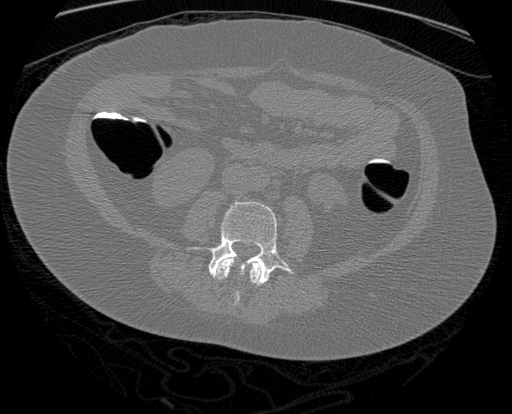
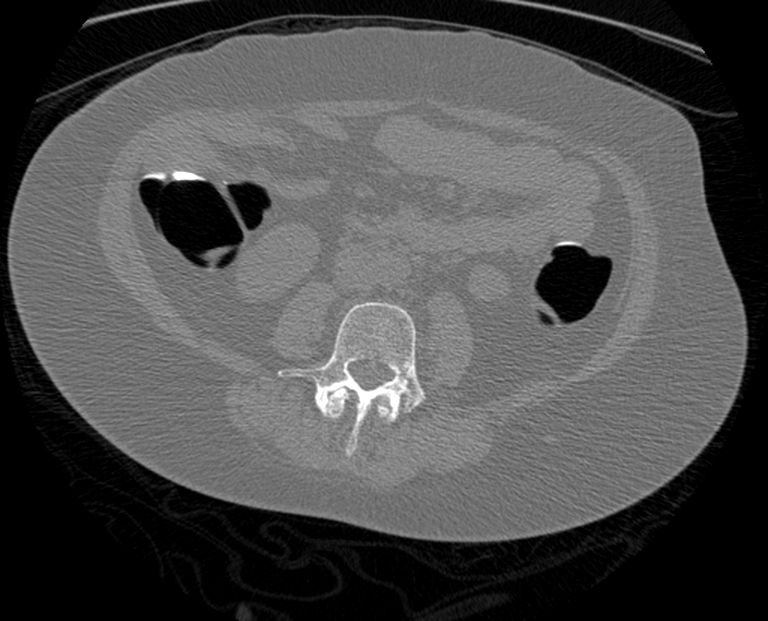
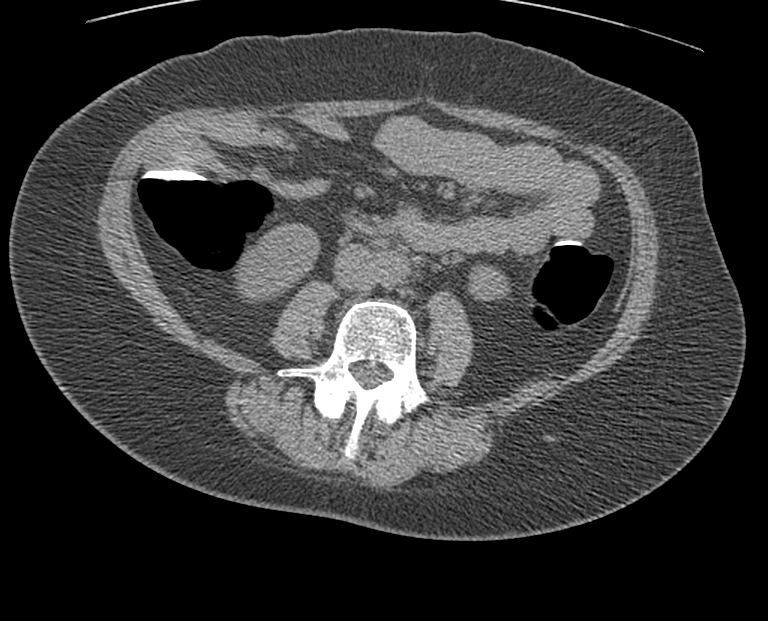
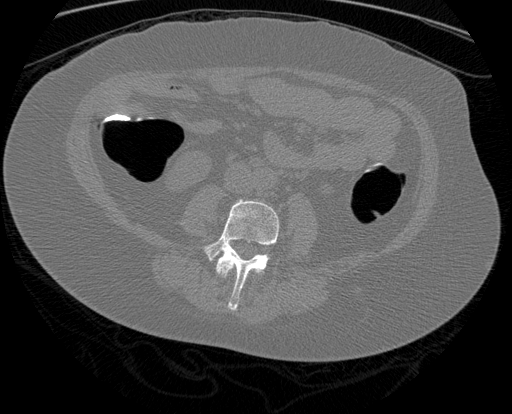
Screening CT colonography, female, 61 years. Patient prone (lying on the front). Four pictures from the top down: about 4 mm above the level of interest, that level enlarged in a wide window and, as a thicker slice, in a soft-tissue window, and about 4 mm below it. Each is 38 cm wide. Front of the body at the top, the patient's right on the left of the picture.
Height: about 1 cm above the iliac crests.
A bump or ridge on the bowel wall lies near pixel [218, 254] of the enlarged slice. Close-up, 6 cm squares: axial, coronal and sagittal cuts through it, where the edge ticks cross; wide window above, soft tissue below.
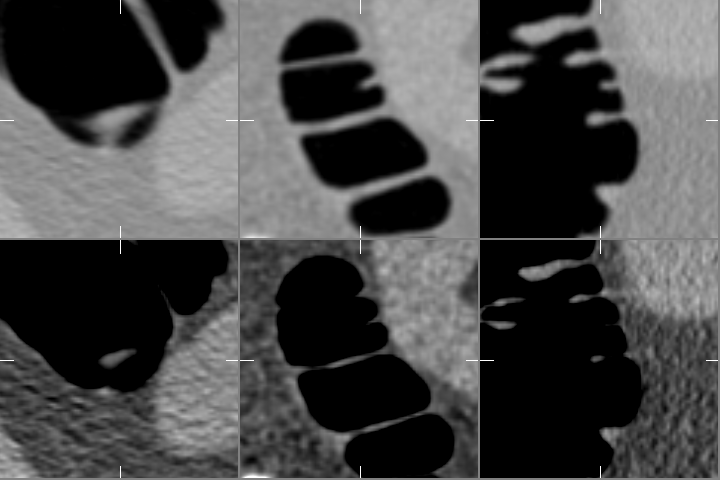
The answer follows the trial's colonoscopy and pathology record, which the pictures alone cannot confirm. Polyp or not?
No polyp was recorded on CT or at colonoscopy, so this is likely a fold or residue.